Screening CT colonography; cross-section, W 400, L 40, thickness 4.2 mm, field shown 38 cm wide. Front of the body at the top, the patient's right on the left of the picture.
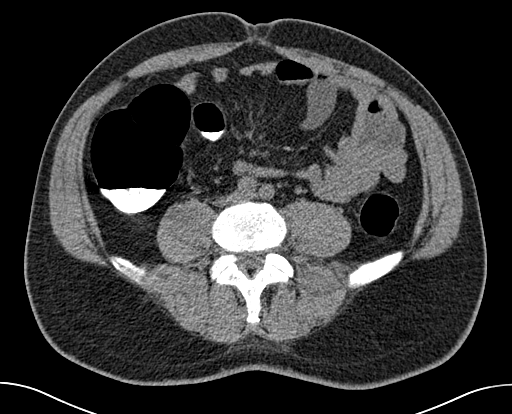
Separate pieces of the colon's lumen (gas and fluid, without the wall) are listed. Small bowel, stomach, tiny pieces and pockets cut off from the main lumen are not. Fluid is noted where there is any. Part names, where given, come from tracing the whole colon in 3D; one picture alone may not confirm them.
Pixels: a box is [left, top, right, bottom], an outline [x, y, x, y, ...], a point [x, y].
Patient supine (face up): fluid settles along the posterior wall.
Level: at the iliac crests. The open lumen of the colon shows in 2 places.
| Part | Side | Place | Width | Content |
| --- | --- | --- | --- | --- |
| stretch from the ascending colon to the cecum | on the patient's right | [95, 86, 189, 212] | 4.9 cm | about 15% fluid, contrast-tagged, about 930 HU, up to 20 mm deep, fluid at [102, 186, 164, 212] |
| sigmoid-descending junction | on the patient's left | [361, 197, 396, 233] | 2.3 cm | gas |
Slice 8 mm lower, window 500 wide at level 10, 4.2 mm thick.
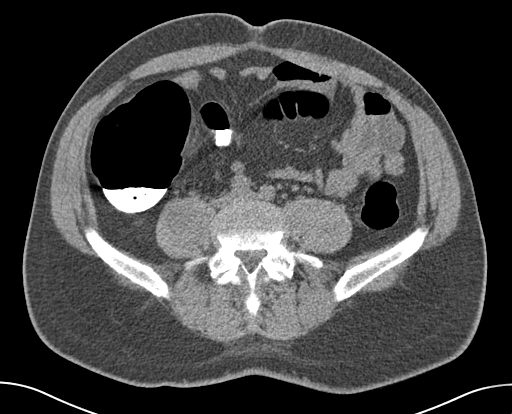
4 separate pieces of colon lumen.
| Part | Side | Place | Width | Content |
| --- | --- | --- | --- | --- |
| cecum near the ascending colon | on the patient's right | [92, 82, 189, 212] | 5.7 cm | fluid fills about 15%, contrast-tagged, about 910 HU, up to 20 mm deep, fluid at [104, 186, 165, 212] |
| sigmoid colon | on the patient's left | [281, 93, 294, 116] | 0.8 cm | gas |
| sigmoid colon | on the patient's left | [298, 93, 326, 115] | 1.3 cm | gas |
| sigmoid-descending junction | on the patient's left | [362, 183, 397, 226] | 2.2 cm | gas |
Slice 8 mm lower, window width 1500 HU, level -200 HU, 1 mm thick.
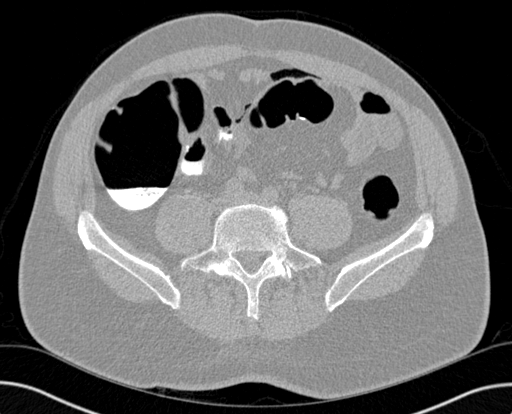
The open lumen of the colon shows in 4 places.
| Part | Side | Place | Width | Content |
| --- | --- | --- | --- | --- |
| cecum-ascending junction | on the patient's right | [95, 81, 180, 209] | 4.9 cm | about 15% fluid, tagged (900 HU), up to 18 mm deep, fluid at [108, 186, 166, 209] |
| cecum | on the patient's right | [173, 79, 202, 131] | 1.7 cm | gas |
| sigmoid colon | on the patient's left | outline [307, 80, 311, 80, 330, 96, 332, 108, 326, 117, 313, 122, 300, 115, 298, 111, 294, 118, 285, 113, 284, 121, 271, 127, 259, 111, 260, 125, 252, 123, 252, 111, 259, 109, 260, 100, 273, 87, 284, 81, 289, 81, 295, 86] | 2.4 cm | gas |
| sigmoid-descending junction | on the patient's left | [363, 176, 398, 218] | 2.4 cm | gas |